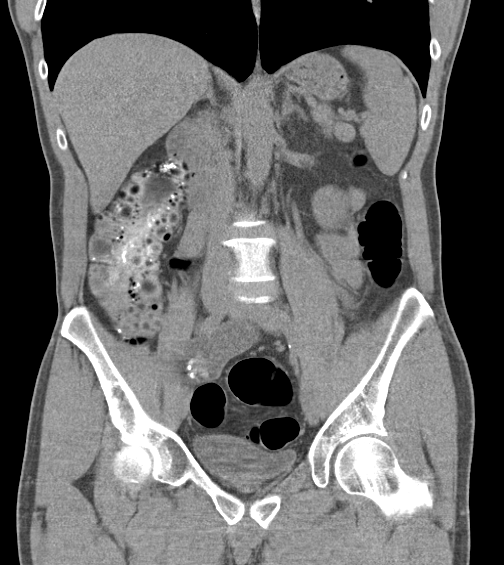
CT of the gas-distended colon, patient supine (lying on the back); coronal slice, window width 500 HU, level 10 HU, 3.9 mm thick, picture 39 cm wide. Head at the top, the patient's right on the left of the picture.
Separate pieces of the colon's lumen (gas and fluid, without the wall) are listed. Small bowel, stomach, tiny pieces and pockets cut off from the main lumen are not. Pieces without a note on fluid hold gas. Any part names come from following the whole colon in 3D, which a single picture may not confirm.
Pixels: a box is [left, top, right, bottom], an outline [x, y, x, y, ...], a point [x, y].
6 separate pieces of colon lumen.
Ascending colon near the cecum, on the patient's right, at outline [163, 160, 185, 165, 187, 176, 177, 181, 187, 184, 189, 189, 181, 194, 185, 199, 181, 206, 166, 206, 179, 215, 180, 222, 167, 239, 157, 241, 162, 249, 152, 255, 157, 261, 154, 271, 163, 291, 158, 300, 162, 322, 151, 330, 148, 338, 137, 340, 116, 327, 113, 310, 102, 306, 89, 289, 87, 273, 93, 261, 88, 242, 96, 234, 95, 221, 102, 214, 119, 215, 110, 208, 126, 201, 119, 198, 124, 186, 135, 183, 135, 176]: 5.0 cm wide, filled with fluid, about 110 HU. Sigmoid colon, on the patient's right, at [191, 384, 223, 425]: 2.1 cm wide. Sigmoid colon, near the midline, at [229, 359, 272, 402]: 2.9 cm wide. Sigmoid colon, near the midline, at [262, 419, 298, 448]: 2.0 cm wide. Sigmoid colon, near the midline, at outline [279, 373, 282, 373, 285, 376, 289, 384, 290, 394, 287, 400, 282, 402, 265, 402, 266, 398, 269, 395, 268, 392, 273, 387, 274, 382]: 1.5 cm wide. Descending colon near the sigmoid colon, on the patient's left, at [359, 202, 400, 284]: 3.0 cm wide.